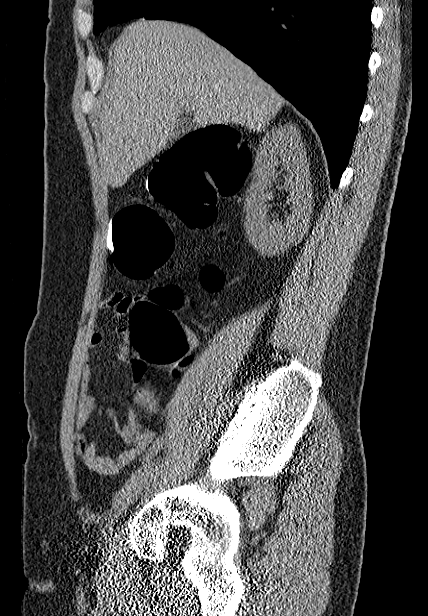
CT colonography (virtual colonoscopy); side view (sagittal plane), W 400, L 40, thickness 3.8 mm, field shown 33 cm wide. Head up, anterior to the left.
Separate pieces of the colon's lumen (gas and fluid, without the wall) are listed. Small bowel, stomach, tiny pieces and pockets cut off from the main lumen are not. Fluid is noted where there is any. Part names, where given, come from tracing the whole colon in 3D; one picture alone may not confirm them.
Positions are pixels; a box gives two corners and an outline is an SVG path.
Patient prone (face down): fluid settles along the anterior wall.
The plane lies 7 cm right of the midline. The open lumen of the colon shows in 5 places.
Colonic loop at x1=107 y1=206 x2=173 y2=278: 4.6 cm wide, about 5% fluid, contrast-tagged, about 1020 HU, up to 8 mm deep, fluid at x1=107 y1=225 x2=116 y2=251. Colonic loop at x1=131 y1=302 x2=186 y2=362: 3.5 cm wide. Colonic loop at outline M211 126L234 130L235 151L239 153L245 147L249 164L239 187L227 195L221 193L222 188L206 168H199L215 197L214 202L200 203L214 207L215 215L208 224L198 226L182 220L167 206L171 204L169 200L159 201L152 194L149 176L161 156L189 133Z: 3.6 cm wide. Colonic loop at x1=152 y1=288 x2=180 y2=306: 1.3 cm wide. Colonic loop at x1=204 y1=270 x2=219 y2=286: 1.1 cm wide.